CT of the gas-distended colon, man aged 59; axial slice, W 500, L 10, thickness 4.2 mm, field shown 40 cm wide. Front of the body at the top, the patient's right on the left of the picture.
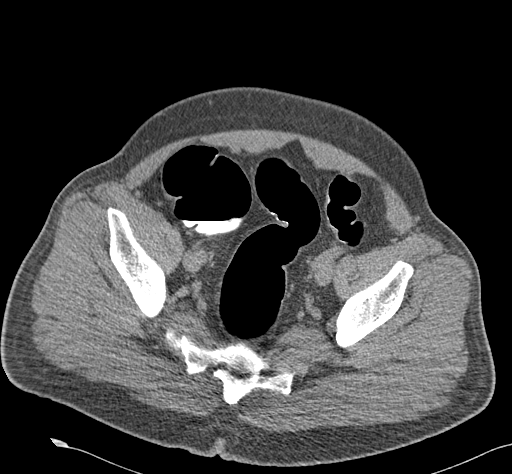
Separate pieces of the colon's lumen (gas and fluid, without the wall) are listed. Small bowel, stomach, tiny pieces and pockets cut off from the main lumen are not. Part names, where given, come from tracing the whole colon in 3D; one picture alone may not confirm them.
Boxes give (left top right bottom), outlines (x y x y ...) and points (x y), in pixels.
Patient supine: fluid settles along the posterior wall.
Level: about 10 cm below the top of the iliac crests. The open lumen of the colon shows in 3 places.
1. Cecum near the ascending colon, on the patient's right: (164 147 249 232); 4.9 cm wide; fluid fills about 10%, contrast-tagged, about 860 HU, up to 15 mm deep, fluid at (183 214 241 232).
2. Rectum near the sigmoid colon, near the midline: outline (267 161 278 161 296 173 316 204 318 224 314 235 279 265 283 291 269 324 260 332 254 331 255 334 241 334 228 326 222 314 226 273 249 237 271 225 284 229 290 225 259 195 257 176); 4.6 cm wide; gas only.
3. Sigmoid colon, on the patient's left: outline (338 177 343 177 349 183 353 183 359 190 359 195 355 202 351 204 345 203 341 206 344 211 351 211 354 214 354 217 348 222 349 226 353 226 356 223 360 224 361 230 354 239 355 243 352 243 353 239 340 238 340 230 332 223 328 214 329 204 333 200 330 195 330 187); 1.9 cm wide; no fluid.